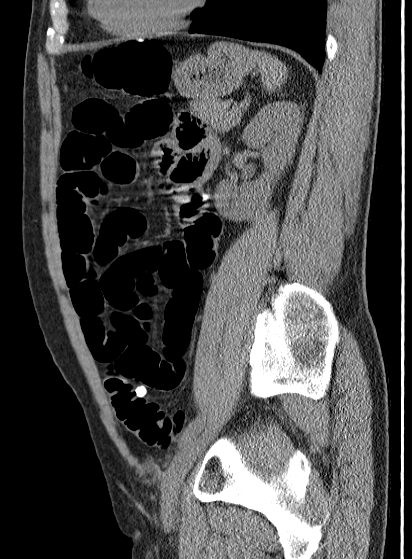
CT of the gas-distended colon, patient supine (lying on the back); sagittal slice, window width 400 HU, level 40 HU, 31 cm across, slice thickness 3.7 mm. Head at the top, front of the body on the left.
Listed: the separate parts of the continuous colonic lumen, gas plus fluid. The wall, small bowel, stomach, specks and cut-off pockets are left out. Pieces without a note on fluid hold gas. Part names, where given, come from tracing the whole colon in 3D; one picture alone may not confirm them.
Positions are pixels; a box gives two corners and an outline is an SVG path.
The plane lies 6 cm left of the midline. Colon lumen: 4 pieces.
1. Left colic (splenic) flexure running into the transverse colon: x1=94 y1=42 x2=170 y2=94; 3.5 cm wide.
2. Sigmoid colon: x1=105 y1=380 x2=123 y2=390; 0.7 cm wide.
3. Sigmoid colon: outline M124 388H129L128 392L130 394L135 393L129 397L130 403L139 400L143 401L142 404L144 406L153 404L156 406L154 413L156 415L162 413V416L154 420V424L159 432L163 431L165 421L167 419L169 421L170 427L161 442L159 437L155 438L153 443L150 444L147 440H144L140 435L142 430L141 424L135 428L129 427L127 421L131 418V414L122 419L118 416L117 407L113 404V397Z; 1.4 cm wide; gas, with bright residue at its wall.
4. Sigmoid colon: x1=176 y1=411 x2=183 y2=429; 0.6 cm wide.